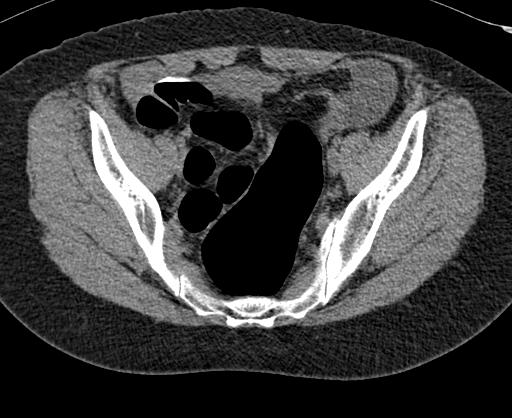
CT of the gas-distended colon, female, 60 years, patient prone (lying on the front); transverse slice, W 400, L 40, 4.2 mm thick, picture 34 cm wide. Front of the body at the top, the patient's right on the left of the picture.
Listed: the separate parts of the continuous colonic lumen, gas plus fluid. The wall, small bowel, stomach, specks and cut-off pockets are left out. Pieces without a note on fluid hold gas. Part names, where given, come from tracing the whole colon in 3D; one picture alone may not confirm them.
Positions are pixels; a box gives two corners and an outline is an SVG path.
The slice lies about 8 cm below the top of the iliac crests. One piece of colon lumen.
1. Colonic loop, across the midline: outline M290 125L307 129L319 146L318 194L298 231L290 266L280 284L266 292L230 291L208 269L204 245L219 222L248 195L280 135Z; 5.5 cm wide.